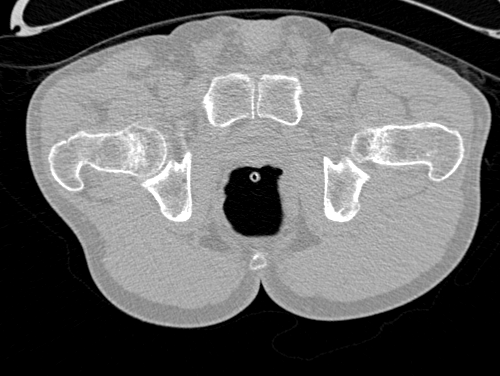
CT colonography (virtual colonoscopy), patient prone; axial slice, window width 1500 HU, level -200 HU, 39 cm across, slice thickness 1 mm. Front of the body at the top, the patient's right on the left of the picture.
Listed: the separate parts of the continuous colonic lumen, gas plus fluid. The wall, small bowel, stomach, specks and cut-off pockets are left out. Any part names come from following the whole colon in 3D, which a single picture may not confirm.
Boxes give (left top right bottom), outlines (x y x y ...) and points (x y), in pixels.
Height: about 17 cm below the iliac crests. Colon lumen: one piece.
1. Rectum, near the midline: (224 166 281 235); 4.2 cm wide; gas only.